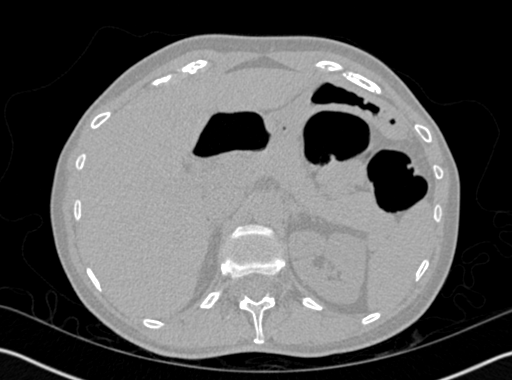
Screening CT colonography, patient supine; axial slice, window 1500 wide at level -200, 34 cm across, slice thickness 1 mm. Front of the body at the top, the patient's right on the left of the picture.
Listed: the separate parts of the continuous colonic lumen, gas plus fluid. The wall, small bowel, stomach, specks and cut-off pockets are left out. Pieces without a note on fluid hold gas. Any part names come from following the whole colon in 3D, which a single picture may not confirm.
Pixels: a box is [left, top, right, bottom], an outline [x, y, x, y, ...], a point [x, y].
Level: about 14 cm above the iliac crests. 2 separate pieces of colon lumen.
1. Left colic (splenic) flexure running into the transverse colon, on the patient's left: [304, 112, 368, 163]; 2.9 cm wide.
2. Descending colon running into the left colic (splenic) flexure, on the patient's left: [367, 150, 426, 211]; 2.8 cm wide.